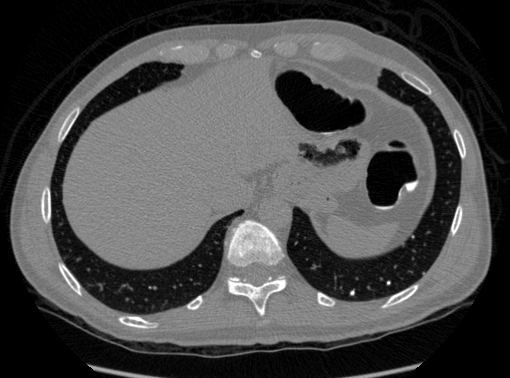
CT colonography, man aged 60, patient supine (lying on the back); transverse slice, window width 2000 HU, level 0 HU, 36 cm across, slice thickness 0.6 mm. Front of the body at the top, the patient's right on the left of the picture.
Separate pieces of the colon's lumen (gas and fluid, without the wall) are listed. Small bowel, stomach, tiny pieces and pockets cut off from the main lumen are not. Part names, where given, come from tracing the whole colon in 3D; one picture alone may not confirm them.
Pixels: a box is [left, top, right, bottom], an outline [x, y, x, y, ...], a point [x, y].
Level: about 18 cm above the iliac crests. Colon lumen: 2 pieces.
1. Transverse colon, on the patient's left: outline [290, 71, 302, 73, 313, 85, 333, 91, 342, 101, 347, 99, 350, 104, 358, 101, 364, 111, 362, 120, 341, 129, 325, 131, 305, 127, 283, 102, 276, 89, 277, 78]; 3.0 cm wide; gas only.
2. Left colic (splenic) flexure, on the patient's left: [367, 152, 417, 209]; 2.8 cm wide; 10% of it is fluid, tagged (1010 HU), up to 9 mm deep, fluid at [405, 179, 417, 191] and [375, 204, 392, 209].